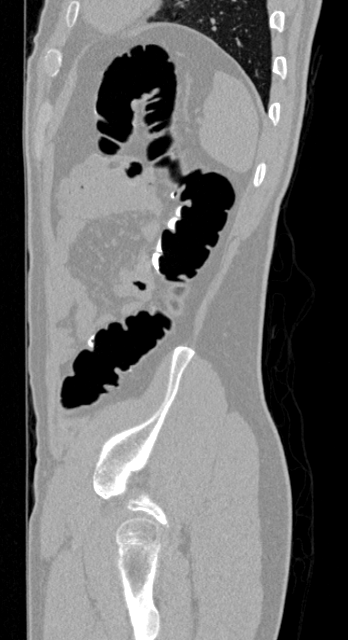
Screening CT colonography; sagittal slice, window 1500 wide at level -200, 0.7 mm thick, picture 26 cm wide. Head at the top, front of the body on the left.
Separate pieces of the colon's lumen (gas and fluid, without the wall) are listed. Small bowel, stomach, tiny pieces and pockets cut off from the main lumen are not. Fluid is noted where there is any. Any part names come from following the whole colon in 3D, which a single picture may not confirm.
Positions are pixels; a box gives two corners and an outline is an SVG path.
The fluid lies against the anterior wall of the bowel, so the patient is prone.
The plane lies 10 cm left of the midline. Colon lumen: 6 pieces.
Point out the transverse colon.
Stretch from the descending colon to the transverse colon, x1=97 y1=45 x2=175 y2=141, 3.1 cm wide; x1=99 y1=137 x2=118 y2=153, 1.0 cm wide.
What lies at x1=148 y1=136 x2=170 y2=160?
Descending colon, 1.2 cm wide.
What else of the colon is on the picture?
Descending colon near the sigmoid colon, outline M140 311L152 317L162 315L169 320L168 329L163 327V334L155 339V344L127 369L116 365L113 368L117 385L103 384L105 391L90 403L64 406L63 384L67 377L76 374L73 365L79 353L92 352L96 334L106 331L111 323H119L127 331L126 319L137 316Z, 2.8 cm wide.
Descending colon, outline M196 170L202 175L214 172L225 178L233 191V202L223 210L226 218L216 232L215 244L204 245L208 254L194 269L195 274L189 277L181 273L176 276L181 280L168 279L156 271L153 254L165 229L176 233L168 225L176 210L192 206L191 198L181 199L186 183L180 184L178 178Z, 3.1 cm wide, 5% of it is fluid, tagged bright, near 1010 HU, up to 8 mm deep, fluid at x1=168 y1=208 x2=181 y2=228 and x1=153 y1=241 x2=163 y2=272.
Descending colon, x1=157 y1=157 x2=176 y2=175, 0.6 cm wide.